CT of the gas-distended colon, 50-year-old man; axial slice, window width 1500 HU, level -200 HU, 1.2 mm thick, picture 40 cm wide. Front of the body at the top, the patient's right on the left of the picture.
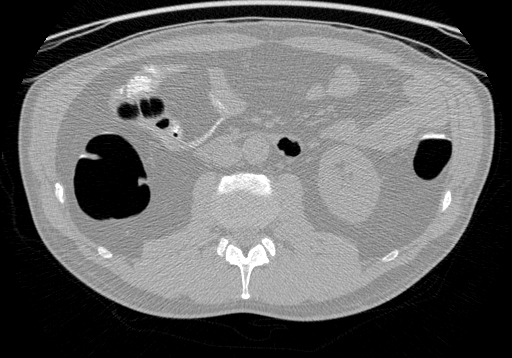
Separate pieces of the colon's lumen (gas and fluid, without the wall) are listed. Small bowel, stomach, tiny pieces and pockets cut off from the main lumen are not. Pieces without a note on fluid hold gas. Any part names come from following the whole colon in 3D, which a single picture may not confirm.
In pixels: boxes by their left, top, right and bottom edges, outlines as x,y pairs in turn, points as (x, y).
The fluid lies against the front wall of the bowel, so the patient is prone (lying on the front).
Level: about 6 cm above the iliac crests. 4 separate pieces of colon lumen.
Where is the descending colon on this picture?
On the patient's left, (l=414, t=134, r=451, b=178), 2.5 cm wide, about 10% fluid, tagged bright, near 460 HU, up to 5 mm deep, fluid at (l=422, t=134, r=447, b=140).
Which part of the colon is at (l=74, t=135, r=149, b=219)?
Ascending colon, 4.6 cm wide.
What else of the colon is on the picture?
Transverse colon, on the patient's right, (l=119, t=105, r=136, b=117), 0.8 cm wide.
Transverse colon, on the patient's right, (l=141, t=99, r=162, b=115), 0.8 cm wide.